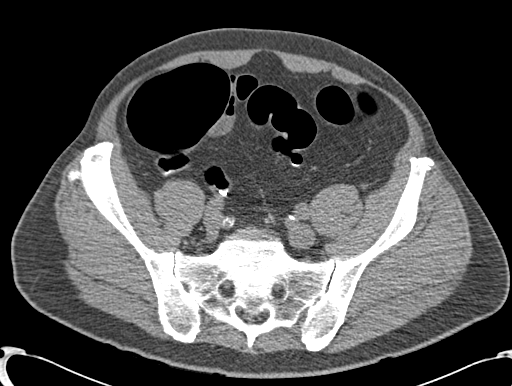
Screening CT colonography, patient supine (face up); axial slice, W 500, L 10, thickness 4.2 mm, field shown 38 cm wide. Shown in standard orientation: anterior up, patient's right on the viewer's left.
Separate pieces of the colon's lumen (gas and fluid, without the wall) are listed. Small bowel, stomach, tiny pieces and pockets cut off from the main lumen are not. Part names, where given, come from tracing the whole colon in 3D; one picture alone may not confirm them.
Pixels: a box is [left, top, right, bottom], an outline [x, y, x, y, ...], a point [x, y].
Height: about 6 cm below the top of the iliac crests. The open lumen of the colon shows in 3 places.
1. Colon, on the patient's right: [128, 64, 228, 148]; 5.4 cm wide; gas only.
2. Colon, near the midline: outline [263, 87, 274, 87, 286, 93, 293, 99, 295, 108, 309, 116, 315, 131, 306, 145, 292, 146, 285, 150, 277, 148, 275, 146, 277, 141, 289, 140, 289, 132, 286, 129, 278, 129, 273, 124, 274, 112, 270, 110, 262, 122, 257, 122, 251, 117, 249, 101, 254, 93]; 2.0 cm wide; gas-filled, no fluid.
3. Colon, on the patient's left: [317, 87, 351, 122]; 2.3 cm wide; gas-filled, no fluid.